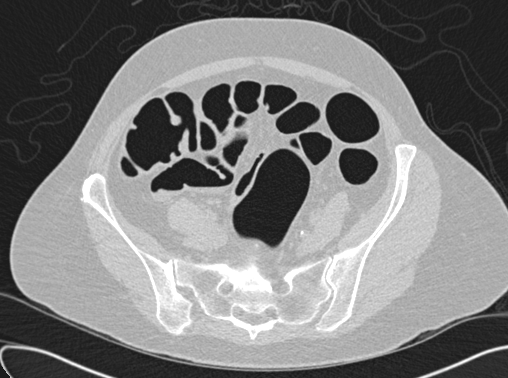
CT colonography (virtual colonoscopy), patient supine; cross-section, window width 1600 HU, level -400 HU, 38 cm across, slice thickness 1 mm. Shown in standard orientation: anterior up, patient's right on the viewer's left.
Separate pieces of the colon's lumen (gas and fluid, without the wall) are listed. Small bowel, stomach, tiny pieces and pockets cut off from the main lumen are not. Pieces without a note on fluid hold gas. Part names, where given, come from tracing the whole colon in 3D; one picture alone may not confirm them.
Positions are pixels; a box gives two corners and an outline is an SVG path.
Height: about 6 cm below the top of the iliac crests. 6 separate pieces of colon lumen.
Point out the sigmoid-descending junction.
On the patient's left, x1=339 y1=149 x2=376 y2=183, 2.4 cm wide.
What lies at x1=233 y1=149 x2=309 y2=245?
Sigmoid colon, 3.9 cm wide.
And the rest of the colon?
Ascending colon, on the patient's right, x1=121 y1=158 x2=136 y2=175, 0.7 cm wide.
Cecum near the ascending colon, on the patient's right, outline M171 93H182L192 103L195 149L189 148L190 131L185 127L176 145L179 154L171 151L168 161L158 160L144 169L127 150L128 133L137 128L134 119L141 109L155 98L162 101L170 124L180 125L181 116L174 112L166 99Z, 3.1 cm wide.
Cecum, on the patient's right, x1=201 y1=123 x2=215 y2=149, 1.1 cm wide.
Sigmoid colon, on the patient's left, x1=326 y1=93 x2=378 y2=142, 3.2 cm wide.